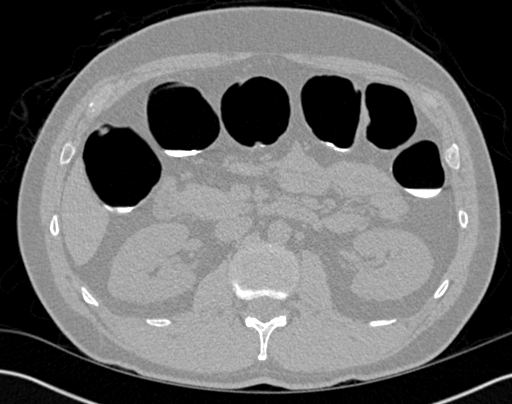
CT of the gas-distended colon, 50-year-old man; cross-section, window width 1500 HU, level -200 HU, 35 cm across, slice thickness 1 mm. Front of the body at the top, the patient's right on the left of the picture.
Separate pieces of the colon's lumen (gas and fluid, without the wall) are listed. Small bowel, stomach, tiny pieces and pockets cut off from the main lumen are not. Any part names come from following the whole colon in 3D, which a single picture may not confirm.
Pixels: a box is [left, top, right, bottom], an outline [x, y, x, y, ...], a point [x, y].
The fluid lies against the posterior wall of the bowel, so the patient is supine.
The slice lies about 10 cm above the iliac crests. Colon lumen: 6 pieces.
1. Ascending colon, on the patient's right: [83, 127, 160, 212]; 4.7 cm wide; under 5% fluid, contrast-tagged, about 610 HU, up to 6 mm deep, fluid at [106, 204, 133, 212].
2. Transverse colon near the right colic (hepatic) flexure, on the patient's right: [148, 83, 219, 156]; 4.4 cm wide; fluid fills about 5%, contrast-tagged, about 1370 HU, up to 6 mm deep, fluid at [165, 149, 199, 156].
3. Transverse colon, near the midline: [221, 77, 289, 145]; 4.2 cm wide; filled with gas.
4. Transverse colon, on the patient's left: [302, 76, 360, 151]; 3.8 cm wide; a little fluid, tagged bright, near 680 HU, fluid at [324, 141, 346, 151].
5. Transverse colon, on the patient's left: [366, 84, 415, 148]; 3.0 cm wide; gas-filled, no fluid.
6. Descending colon, on the patient's left: [393, 141, 443, 197]; 3.2 cm wide; 10% of it is fluid, tagged bright, near 1210 HU, up to 8 mm deep, fluid at [404, 187, 440, 197].
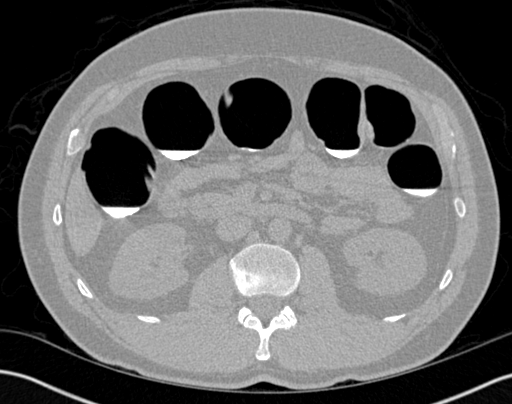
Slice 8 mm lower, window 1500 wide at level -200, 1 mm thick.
Colon lumen: 6 pieces.
1. Ascending colon, on the patient's right: [82, 128, 154, 217]; 4.2 cm wide; fluid fills about 5%, tagged (1640 HU), up to 9 mm deep, fluid at [103, 205, 139, 217].
2. Transverse colon near the right colic (hepatic) flexure, on the patient's right: [143, 82, 213, 159]; 4.5 cm wide; 5% of it is fluid, contrast-tagged, about 1880 HU, up to 8 mm deep, fluid at [161, 149, 198, 159].
3. Transverse colon, near the midline: [219, 78, 290, 151]; 4.1 cm wide; gas-filled, no fluid.
4. Transverse colon, on the patient's left: [306, 78, 360, 157]; 3.6 cm wide; fluid fills about 5%, tagged bright, near 1270 HU, up to 8 mm deep, fluid at [326, 147, 358, 157].
5. Transverse colon, on the patient's left: [365, 86, 414, 146]; 2.9 cm wide; no fluid.
6. Descending colon, on the patient's left: [388, 145, 441, 195]; 3.3 cm wide; about 10% fluid, tagged bright, near 970 HU, up to 6 mm deep, fluid at [402, 187, 435, 195].
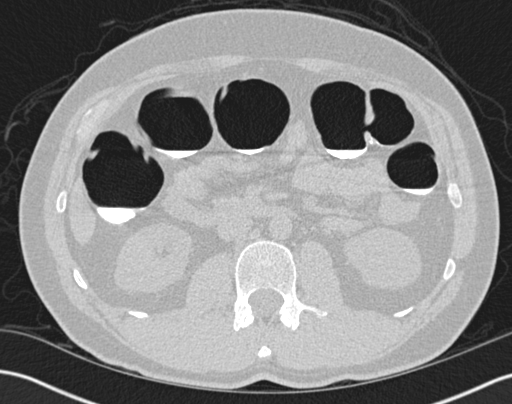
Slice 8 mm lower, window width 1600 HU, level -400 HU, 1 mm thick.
The open lumen of the colon shows in 5 places.
1. Ascending colon, on the patient's right: [83, 131, 163, 223]; 4.5 cm wide; fluid fills about 10%, tagged (1210 HU), up to 14 mm deep, fluid at [97, 204, 142, 223].
2. Transverse colon, on the patient's right: [138, 89, 211, 157]; 4.1 cm wide; about 5% fluid, contrast-tagged, about 1320 HU, up to 8 mm deep, fluid at [157, 147, 196, 157].
3. Transverse colon, near the midline: [214, 79, 289, 154]; 4.6 cm wide; under 5% fluid, tagged (950 HU), fluid at [237, 146, 265, 154].
4. Transverse colon, on the patient's left: [311, 82, 413, 158]; 3.6 cm wide; about 5% fluid, tagged bright, near 1340 HU, up to 8 mm deep, fluid at [327, 147, 364, 158].
5. Descending colon, on the patient's left: [387, 143, 437, 194]; 3.0 cm wide; fluid fills about 10%, tagged (880 HU), up to 7 mm deep, fluid at [403, 185, 432, 194].